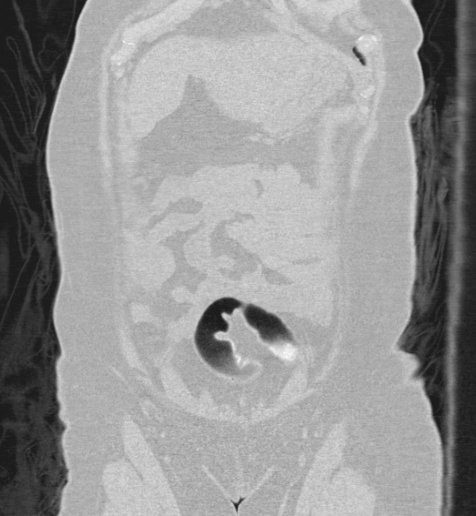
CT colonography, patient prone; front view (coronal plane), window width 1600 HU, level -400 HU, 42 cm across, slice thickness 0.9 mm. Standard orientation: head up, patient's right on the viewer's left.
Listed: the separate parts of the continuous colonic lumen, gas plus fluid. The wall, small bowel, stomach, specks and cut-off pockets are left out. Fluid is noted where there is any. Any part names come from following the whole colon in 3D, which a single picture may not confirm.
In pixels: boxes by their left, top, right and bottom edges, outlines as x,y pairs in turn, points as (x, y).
The open lumen of the colon shows in 2 places.
1. Sigmoid colon, near the midline: outline (222,298,243,298,246,301,245,307,239,312,222,311,220,316,226,323,226,328,210,333,211,341,226,341,230,354,245,364,246,369,241,372,223,372,218,369,206,357,203,347,200,347,201,345,198,343,198,327,204,313,213,303); 2.1 cm wide; almost all gas.
2. Sigmoid colon, on the patient's left: outline (250,307,260,310,266,308,269,310,271,316,279,319,280,326,283,328,281,327,281,330,276,332,282,334,296,349,292,358,287,358,272,348,266,333,261,327,252,327,252,323,247,318,246,313); 1.6 cm wide; fluid fills about 40%, near 170 HU, fluid at (l=267, t=332, r=296, b=355).